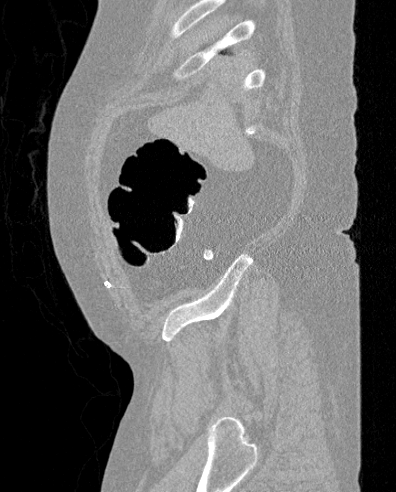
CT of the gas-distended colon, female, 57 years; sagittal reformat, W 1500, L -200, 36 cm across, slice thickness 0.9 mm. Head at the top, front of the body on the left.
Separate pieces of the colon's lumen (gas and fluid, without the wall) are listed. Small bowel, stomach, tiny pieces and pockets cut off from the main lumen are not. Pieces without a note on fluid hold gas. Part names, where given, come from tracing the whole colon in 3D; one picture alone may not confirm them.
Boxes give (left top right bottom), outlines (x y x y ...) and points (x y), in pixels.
The fluid lies against the back wall of the bowel, so the patient is supine (lying on the back).
The plane lies 14 cm right of the midline. The open lumen of the colon shows in one place.
1. Hepatic flexure running into the ascending colon: outline (160 139 168 140 181 156 187 153 201 165 205 178 196 179 200 187 191 195 191 211 171 212 182 221 177 241 151 252 135 239 129 240 145 257 142 264 134 265 122 255 113 232 120 223 111 219 108 200 117 188 133 190 119 181 125 161 136 158 137 150 145 143); 5.7 cm wide; about 5% fluid, tagged bright, near 560 HU, up to 9 mm deep, fluid at (186 195 193 212) and (173 215 182 239).